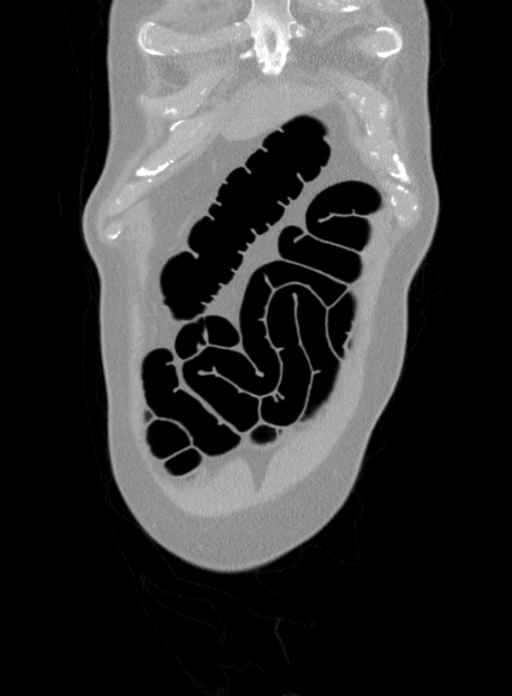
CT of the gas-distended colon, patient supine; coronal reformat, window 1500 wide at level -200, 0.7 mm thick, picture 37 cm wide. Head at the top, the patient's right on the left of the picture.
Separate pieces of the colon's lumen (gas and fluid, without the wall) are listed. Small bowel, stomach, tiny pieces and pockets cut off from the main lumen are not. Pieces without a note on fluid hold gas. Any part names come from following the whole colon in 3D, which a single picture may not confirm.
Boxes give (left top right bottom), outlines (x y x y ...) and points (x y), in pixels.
3 separate pieces of colon lumen.
Colonic loop, on the patient's right, at (148 421 189 457): 2.3 cm wide. Colonic loop, across the midline, at outline (300 116 324 130 329 149 324 165 309 180 295 173 299 193 287 196 287 204 276 200 283 212 272 224 264 223 267 230 249 228 253 240 236 251 241 261 229 269 231 278 217 283 209 301 199 302 200 312 175 317 161 283 165 266 184 252 199 257 189 237 204 217 214 221 209 210 222 205 217 198 230 173 242 168 250 175 246 163 252 154 267 152 263 144 269 135 283 133 283 126): 3.8 cm wide. Colonic loop, on the patient's right, at (166 449 199 473): 1.4 cm wide.